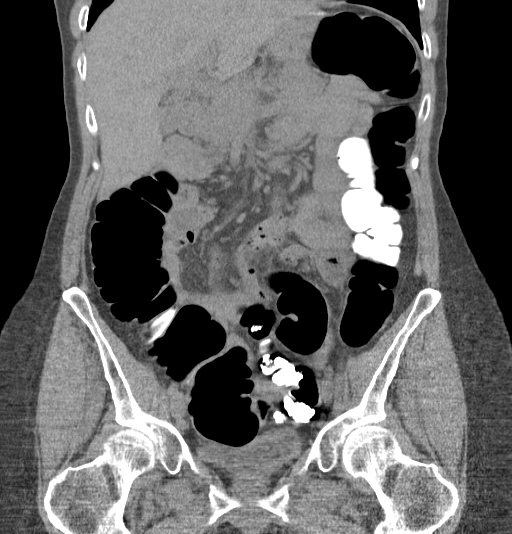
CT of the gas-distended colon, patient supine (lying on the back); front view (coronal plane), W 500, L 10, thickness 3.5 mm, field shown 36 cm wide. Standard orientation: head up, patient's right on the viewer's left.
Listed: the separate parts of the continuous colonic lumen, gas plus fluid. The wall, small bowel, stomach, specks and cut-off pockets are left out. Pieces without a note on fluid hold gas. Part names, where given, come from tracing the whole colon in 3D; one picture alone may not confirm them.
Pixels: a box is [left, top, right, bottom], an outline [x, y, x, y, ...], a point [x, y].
Colon lumen: 12 pieces.
Ascending colon, on the patient's right, at [92, 189, 173, 319]: 4.5 cm wide, gas-filled; some tagged residue lies along the wall. Ascending colon near the right colic (hepatic) flexure, on the patient's right, at outline [159, 175, 166, 175, 174, 182, 175, 191, 173, 193, 166, 194, 169, 199, 169, 203, 165, 210, 133, 188, 135, 182, 146, 179, 151, 179, 160, 187, 162, 187, 165, 185, 165, 183, 159, 179]: 1.3 cm wide, a trace of fluid. Cecum near the ascending colon, on the patient's right, at outline [191, 306, 204, 311, 209, 317, 208, 321, 217, 324, 223, 332, 223, 343, 218, 351, 195, 362, 184, 374, 178, 375, 169, 370, 170, 365, 155, 350, 158, 340, 168, 333, 178, 313]: 3.3 cm wide, gas, with bright residue at its wall. Cecum, near the midline, at [190, 350, 256, 444]: 3.4 cm wide. Sigmoid colon, near the midline, at outline [249, 310, 258, 310, 270, 314, 269, 326, 267, 333, 265, 335, 256, 337, 252, 334, 252, 332, 259, 331, 261, 329, 263, 326, 262, 323, 256, 322, 253, 325, 252, 323, 245, 323, 242, 321, 242, 318, 245, 313]: 0.9 cm wide. Sigmoid colon, on the patient's left, at outline [264, 355, 279, 356, 288, 365, 309, 373, 315, 386, 314, 391, 316, 392, 314, 393, 317, 398, 310, 406, 313, 413, 307, 421, 292, 423, 290, 421, 292, 418, 284, 407, 286, 396, 297, 399, 297, 396, 292, 393, 298, 392, 301, 385, 276, 384, 272, 378, 273, 375, 265, 374, 261, 369]: 1.8 cm wide, about 75% fluid, tagged (1670 HU), fluid at [261, 356, 303, 385] and [284, 396, 313, 423]. Sigmoid colon, on the patient's left, at [278, 276, 325, 352]: 2.2 cm wide. Left colic (splenic) flexure, on the patient's left, at [314, 14, 414, 89]: 4.0 cm wide. Transverse colon, on the patient's left, at outline [353, 138, 362, 139, 368, 150, 372, 188, 380, 196, 378, 205, 397, 215, 391, 223, 397, 225, 400, 236, 396, 244, 387, 245, 398, 249, 393, 264, 360, 253, 355, 248, 356, 236, 374, 237, 366, 230, 353, 229, 343, 214, 344, 196, 357, 187, 352, 185, 355, 178, 340, 165, 338, 154, 342, 143]: 2.5 cm wide, fluid-filled, almost no gas, contrast-tagged, about 840 HU. Sigmoid-descending junction, on the patient's left, at outline [362, 263, 377, 268, 389, 268, 394, 271, 395, 279, 392, 286, 387, 286, 378, 279, 374, 280, 381, 294, 385, 291, 391, 294, 390, 309, 365, 341, 354, 345, 346, 341, 341, 328, 346, 310, 352, 305, 350, 295, 354, 289, 350, 281, 359, 276, 353, 270]: 2.5 cm wide. Descending colon, on the patient's left, at outline [397, 109, 406, 109, 413, 116, 411, 134, 404, 140, 395, 138, 391, 141, 393, 146, 402, 150, 400, 162, 391, 168, 403, 173, 408, 187, 407, 191, 399, 195, 404, 199, 400, 204, 388, 198, 379, 188, 379, 172, 383, 167, 377, 161, 374, 139, 371, 136, 375, 118]: 2.0 cm wide. Left colic (splenic) flexure, on the patient's left, at outline [414, 74, 417, 75, 417, 79, 413, 90, 409, 94, 392, 94, 392, 92, 401, 83]: 0.9 cm wide.